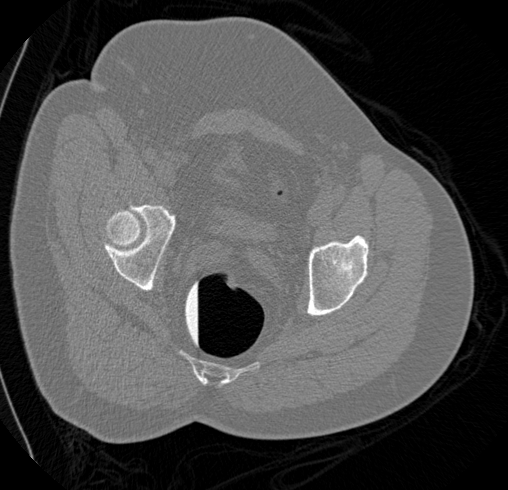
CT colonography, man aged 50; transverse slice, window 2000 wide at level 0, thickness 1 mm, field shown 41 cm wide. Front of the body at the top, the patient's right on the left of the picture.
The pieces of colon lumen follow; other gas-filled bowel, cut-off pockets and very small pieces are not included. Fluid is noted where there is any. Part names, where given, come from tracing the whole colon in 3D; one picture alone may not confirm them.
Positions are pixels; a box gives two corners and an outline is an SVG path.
Patient in right lateral decubitus (on the right side): fluid settles along the right wall.
Level: about 13 cm below the iliac crests. The open lumen of the colon shows in one place.
1. Rectum: x1=186 y1=274 x2=263 y2=357; 5.4 cm wide; about 10% fluid, tagged (910 HU), up to 11 mm deep, fluid at x1=186 y1=283 x2=198 y2=343.
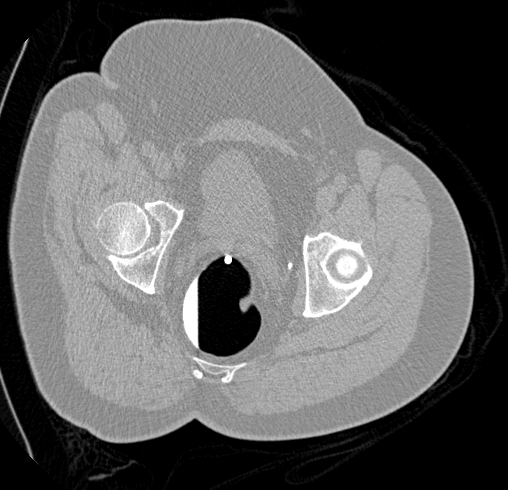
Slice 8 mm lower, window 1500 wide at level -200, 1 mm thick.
One piece of colon lumen.
1. Rectum: x1=183 y1=257 x2=260 y2=355; 4.7 cm wide; about 15% fluid, tagged bright, near 890 HU, up to 13 mm deep, fluid at x1=183 y1=279 x2=198 y2=348.
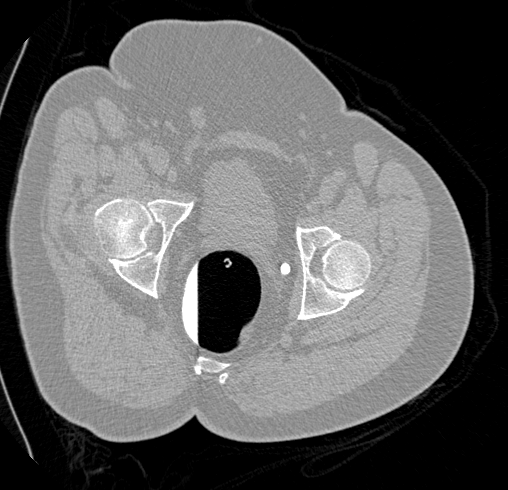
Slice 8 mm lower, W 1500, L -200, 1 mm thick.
One piece of colon lumen.
1. Rectum: x1=182 y1=251 x2=260 y2=352; 6.0 cm wide; 15% of it is fluid, tagged (880 HU), up to 14 mm deep, fluid at x1=182 y1=266 x2=198 y2=342.